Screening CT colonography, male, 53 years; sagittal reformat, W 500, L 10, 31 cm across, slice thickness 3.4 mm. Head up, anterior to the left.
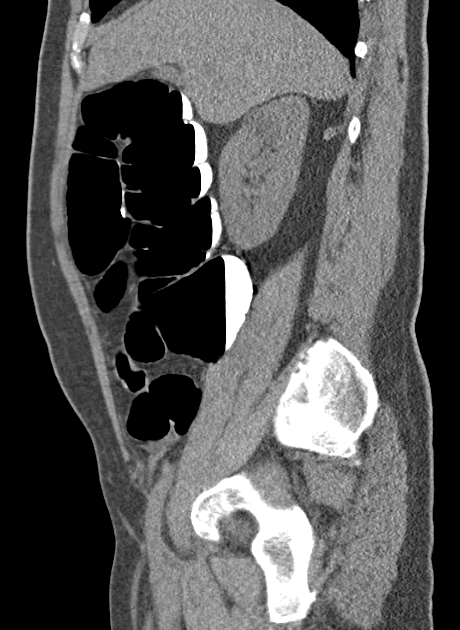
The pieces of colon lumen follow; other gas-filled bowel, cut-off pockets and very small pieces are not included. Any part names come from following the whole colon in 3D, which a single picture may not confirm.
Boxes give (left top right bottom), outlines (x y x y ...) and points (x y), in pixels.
Patient supine (face up): fluid settles along the posterior wall.
The plane lies 6 cm right of the midline. Colon lumen: 5 pieces.
Transverse colon at (68 155 128 273): 3.7 cm wide, gas-filled; some tagged residue lies along the wall. Transverse colon near the hepatic flexure at outline (81 129 85 129 107 140 114 147 114 155 102 155 98 154 97 152 75 148 74 145): 1.3 cm wide, gas-filled, no fluid. Stretch from the hepatic flexure to the cecum-ascending junction at outline (141 81 184 96 189 121 206 137 211 182 188 204 213 199 220 231 213 246 198 250 208 256 181 273 141 269 138 252 152 248 133 246 135 228 166 227 153 222 157 216 138 218 128 207 127 193 145 192 124 181 123 166 135 164 124 159 134 138 120 130 109 137 83 116 84 99): 5.0 cm wide, 10% of it is fluid, tagged bright, near 730 HU, fluid at outline (180 96 184 96 190 106 191 117 189 121 197 123 206 137 207 155 204 161 209 165 211 170 211 182 204 194 199 194 199 170 195 165 191 165 194 159 194 131 190 124 182 123) and (209 199 220 246). Sigmoid colon at (129 376 199 438): 2.8 cm wide, gas only. Cecum at (151 256 251 359): 5.4 cm wide, fluid fills about 25%, tagged bright, near 670 HU, up to 21 mm deep, fluid at (221 256 251 349).